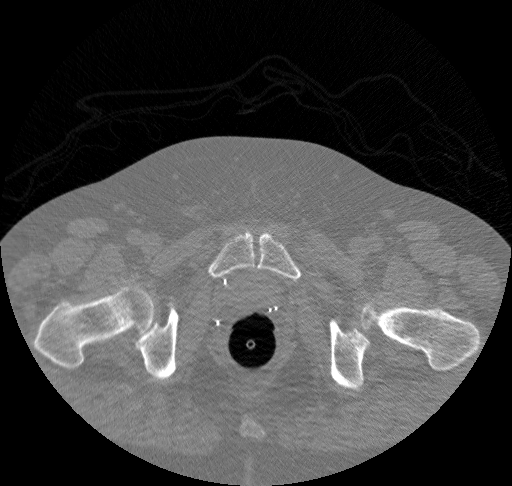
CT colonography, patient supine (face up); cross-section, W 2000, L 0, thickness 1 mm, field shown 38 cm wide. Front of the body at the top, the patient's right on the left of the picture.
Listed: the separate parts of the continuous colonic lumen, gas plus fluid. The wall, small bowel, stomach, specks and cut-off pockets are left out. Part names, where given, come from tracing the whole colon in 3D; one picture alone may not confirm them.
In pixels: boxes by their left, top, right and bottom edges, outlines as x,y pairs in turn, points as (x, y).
The slice lies about 18 cm below the top of the iliac crests. The open lumen of the colon shows in one place.
Loop of colon, near the midline, at (l=229, t=313, r=274, b=366): 3.2 cm wide, filled with gas.
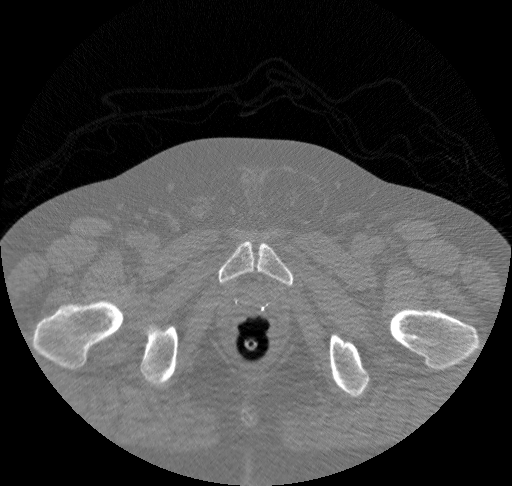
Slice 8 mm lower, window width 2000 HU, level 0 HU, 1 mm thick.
The open lumen of the colon shows in one place.
Loop of colon, near the midline, at outline (258,320,261,320,262,322,268,324,267,328,263,331,263,336,267,340,266,349,262,352,261,355,255,358,247,358,246,356,244,356,244,352,240,352,238,347,239,346,237,345,239,336,241,335,239,326,249,321,257,322): 2.0 cm wide, filled with gas.